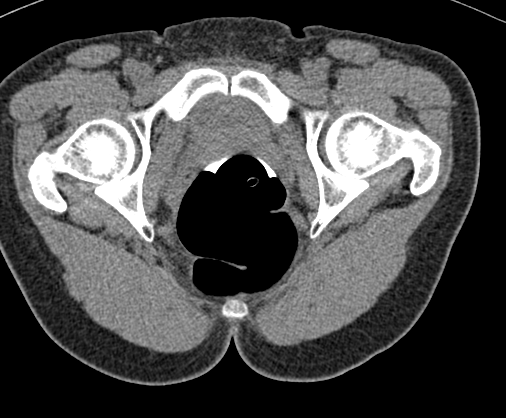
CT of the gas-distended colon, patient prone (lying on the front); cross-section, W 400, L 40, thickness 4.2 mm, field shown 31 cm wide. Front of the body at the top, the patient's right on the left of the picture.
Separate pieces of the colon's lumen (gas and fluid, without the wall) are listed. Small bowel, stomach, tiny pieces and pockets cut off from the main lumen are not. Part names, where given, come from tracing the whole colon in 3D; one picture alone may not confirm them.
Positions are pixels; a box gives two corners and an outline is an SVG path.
Height: about 14 cm below the iliac crests. Colon lumen: one piece.
| Part | Side | Place | Width | Content |
| --- | --- | --- | --- | --- |
| colon | near the midline | x1=178 y1=158 x2=294 y2=291 | 5.2 cm | under 5% fluid, tagged bright, near 670 HU, up to 8 mm deep, fluid at x1=204 y1=163 x2=221 y2=175 |